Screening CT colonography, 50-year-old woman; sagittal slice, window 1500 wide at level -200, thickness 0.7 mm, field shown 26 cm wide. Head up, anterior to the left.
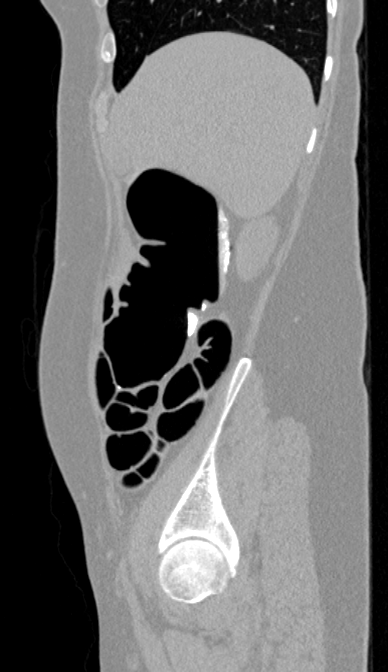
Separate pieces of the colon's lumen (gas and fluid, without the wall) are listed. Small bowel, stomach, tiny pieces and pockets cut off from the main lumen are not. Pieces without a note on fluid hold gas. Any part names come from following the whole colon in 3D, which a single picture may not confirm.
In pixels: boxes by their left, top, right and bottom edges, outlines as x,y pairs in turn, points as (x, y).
Position: supine (face up), as the fluid layers on the back side.
The plane lies 10 cm right of the midline. The open lumen of the colon shows in one place.
1. Stretch from the hepatic flexure to the cecum: outline (152,169,186,179,220,205,227,221,229,262,222,295,214,301,203,298,199,308,185,309,195,315,197,322,192,334,185,336,176,362,158,380,123,387,117,383,104,347,105,327,119,316,120,308,129,305,120,299,120,291,123,285,131,286,128,275,133,264,151,266,140,253,142,246,166,244,163,239,140,235,127,207,130,187,143,172); 4.9 cm wide; fluid fills about 5%, tagged bright, near 310 HU, up to 10 mm deep, fluid at (l=216, t=205, r=230, b=295) and (l=186, t=311, r=197, b=335).